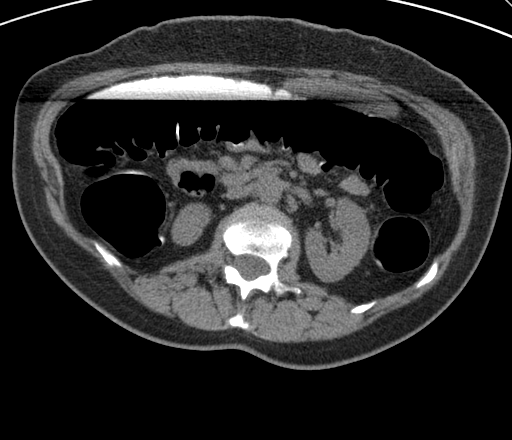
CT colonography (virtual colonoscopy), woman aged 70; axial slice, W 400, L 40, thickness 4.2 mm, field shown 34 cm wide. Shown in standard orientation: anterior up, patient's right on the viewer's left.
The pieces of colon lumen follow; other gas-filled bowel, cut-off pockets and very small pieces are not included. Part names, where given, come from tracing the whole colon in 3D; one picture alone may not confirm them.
Boxes give (left top right bottom), outlines (x y x y ...) and points (x y), in pixels.
The fluid lies against the front wall of the bowel, so the patient is prone (lying on the front).
Height: about 8 cm above the top of the iliac crests. The open lumen of the colon shows in 3 places.
| Part | Side | Place | Width | Content |
| --- | --- | --- | --- | --- |
| transverse colon | across the midline | outline (196 71 265 84 306 103 397 126 439 162 440 184 421 209 397 209 385 190 391 178 379 183 376 171 364 176 359 161 330 163 319 148 295 147 282 133 261 138 252 127 234 141 220 137 220 122 210 138 196 125 197 139 184 144 179 118 173 121 175 143 162 155 155 139 144 146 134 135 129 142 141 158 116 138 111 142 120 152 102 142 90 149 109 154 112 162 76 162 63 153 59 121 87 96 119 83) | 4.1 cm | fluid fills about 20%, tagged (240 HU), up to 22 mm deep, fluid at (86 71 306 103) |
| ascending colon | on the patient's right | (82 176 163 254) | 4.0 cm | filled with gas |
| descending colon | on the patient's left | (381 219 427 270) | 3.1 cm | no fluid |
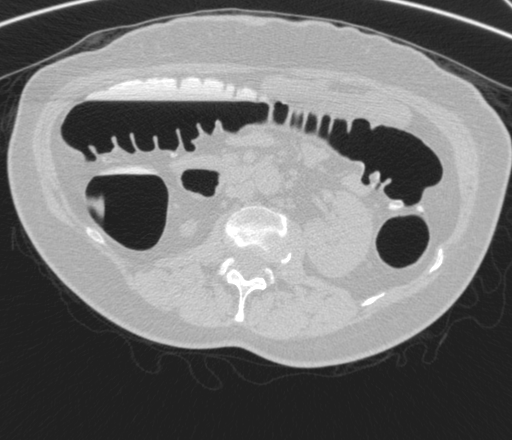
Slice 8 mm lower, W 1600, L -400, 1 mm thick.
Colon lumen: 6 pieces.
| Part | Side | Place | Width | Content |
| --- | --- | --- | --- | --- |
| transverse colon | on the patient's right | outline (149 76 207 76 238 88 253 89 255 103 267 106 266 115 236 130 225 128 216 118 208 132 197 121 197 134 189 140 192 150 185 148 178 127 174 130 174 149 161 148 156 134 151 137 153 147 141 149 130 131 132 152 123 148 113 134 109 151 99 152 93 144 87 145 93 159 64 138 62 126 67 116 85 103 89 94) | 3.9 cm | about 35% fluid, contrast-tagged, about 240 HU, up to 19 mm deep, fluid at (86 76 256 103) |
| ascending colon | on the patient's right | (87 166 167 249) | 4.1 cm | 10% of it is fluid, near 190 HU, up to 7 mm deep, fluid at (96 166 156 176) |
| transverse colon | near the midline | (274 103 286 122) | 0.8 cm | gas only |
| transverse colon | on the patient's left | (321 116 328 136) | 0.4 cm | no fluid |
| transverse colon | on the patient's left | outline (358 119 365 120 371 131 384 127 407 133 436 157 440 177 423 187 416 202 407 204 402 198 389 196 385 187 392 178 381 181 378 169 367 175 365 183 362 180 365 163 332 145 329 137 334 123 344 122 345 132 349 134) | 3.2 cm | gas-filled, no fluid |
| descending colon | on the patient's left | (377 216 427 266) | 3.1 cm | gas only |
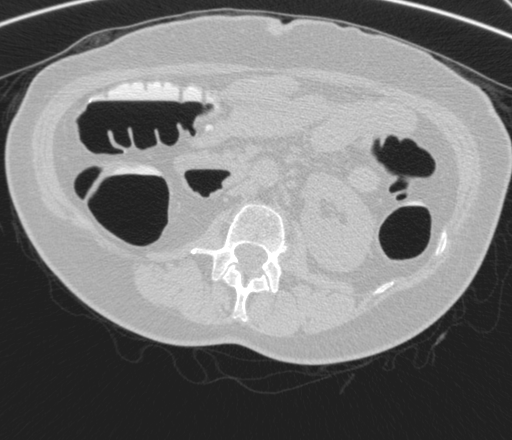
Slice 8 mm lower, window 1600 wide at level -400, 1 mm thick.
The open lumen of the colon shows in 5 places.
| Part | Side | Place | Width | Content |
| --- | --- | --- | --- | --- |
| ascending colon | on the patient's right | outline (91 168 96 168 98 172 87 188 84 195 81 197 75 188 76 180 80 174) | 1.0 cm | gas-filled, no fluid |
| transverse colon | on the patient's right | (78 81 210 153) | 3.2 cm | about 30% fluid, tagged bright, near 240 HU, up to 16 mm deep, fluid at (88 81 210 104) |
| ascending colon | on the patient's right | (89 165 167 244) | 4.6 cm | about 10% fluid, contrast-tagged, about 200 HU, up to 9 mm deep, fluid at (109 165 161 177) |
| transverse colon | on the patient's left | (375 137 433 175) | 2.1 cm | no fluid |
| descending colon | on the patient's left | (379 201 429 258) | 3.1 cm | about 5% fluid, up to 5 mm deep, fluid at (407 201 422 207) |